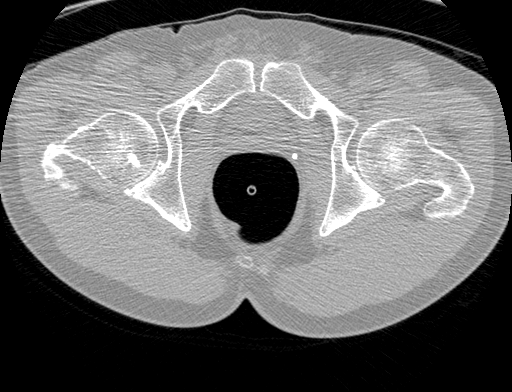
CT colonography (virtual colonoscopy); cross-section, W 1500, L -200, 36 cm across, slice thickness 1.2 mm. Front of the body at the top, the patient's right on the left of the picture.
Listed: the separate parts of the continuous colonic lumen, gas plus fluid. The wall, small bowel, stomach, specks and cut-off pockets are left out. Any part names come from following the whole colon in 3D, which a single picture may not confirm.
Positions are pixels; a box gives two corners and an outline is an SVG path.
Position: prone (face down), as the fluid layers on the anterior side.
Height: about 17 cm below the iliac crests. Colon lumen: one piece.
Rectum, near the midline, at x1=213 y1=144 x2=298 y2=242: 5.2 cm wide, 5% of it is fluid, not tagged, about 70 HU, up to 8 mm deep, fluid at x1=238 y1=144 x2=269 y2=154.